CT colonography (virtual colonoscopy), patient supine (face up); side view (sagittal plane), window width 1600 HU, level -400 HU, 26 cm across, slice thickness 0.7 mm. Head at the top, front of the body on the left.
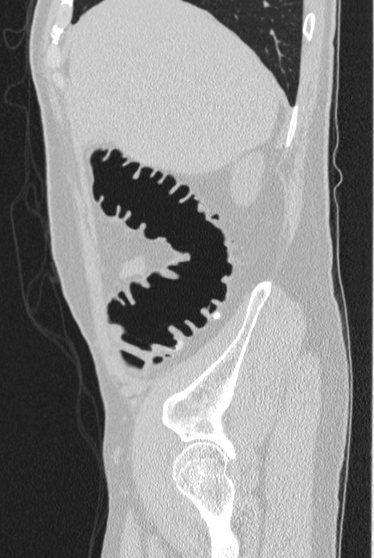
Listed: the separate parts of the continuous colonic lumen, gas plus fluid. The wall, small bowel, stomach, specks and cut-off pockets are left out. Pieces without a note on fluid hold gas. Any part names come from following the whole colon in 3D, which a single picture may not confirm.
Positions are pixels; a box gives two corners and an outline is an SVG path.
The plane lies 9 cm right of the midline. Colon lumen: 2 pieces.
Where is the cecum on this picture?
Stretch from the ascending colon to the cecum, outline M115 149L125 158L121 166L138 164L133 180L148 167L150 178L161 174L158 184L167 175L174 180L169 195L186 186L177 202L193 196L196 211L223 237L231 266L219 280L224 297L201 307L202 326L183 320L190 335L168 325L173 345L152 342L142 349L125 341V328L110 319L113 299L126 304L121 292L134 305L132 284L148 289L153 273L176 280L180 276L169 266L191 260L165 236L147 237L144 221L128 226L129 209L119 217L117 204L115 213L107 214L101 205L105 197L95 198L91 158L106 150L100 159L105 162Z, 3.2 cm wide; x1=122 y1=351 x2=143 y2=367, 0.6 cm wide.